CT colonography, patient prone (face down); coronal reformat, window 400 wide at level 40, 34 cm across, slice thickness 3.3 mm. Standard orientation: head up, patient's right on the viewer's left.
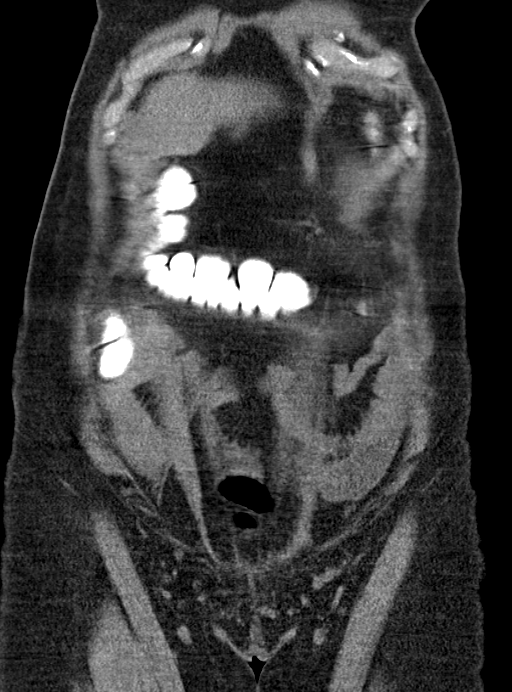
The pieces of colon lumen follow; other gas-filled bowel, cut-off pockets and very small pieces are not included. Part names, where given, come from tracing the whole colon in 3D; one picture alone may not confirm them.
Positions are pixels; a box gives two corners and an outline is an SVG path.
The open lumen of the colon shows in 5 places.
1. Loop of colon, on the patient's right: x1=102 y1=342 x2=129 y2=375; 1.4 cm wide; filled with fluid, tagged bright, near 840 HU.
2. Loop of colon, on the patient's right: x1=107 y1=322 x2=119 y2=340; 0.6 cm wide; fluid-filled, almost no gas, tagged bright, near 520 HU.
3. Loop of colon, on the patient's right: outline M180 254L190 255L196 261H223L228 265L227 278L236 285L241 266L247 261H259L273 275L297 277L304 285L306 302L267 313L258 305L249 310L240 305L230 309L221 304L199 303L190 297H176L151 281L152 269L147 264L152 257L169 260Z; 2.9 cm wide; fluid-filled, almost no gas, tagged (760 HU).
4. Loop of colon, on the patient's right: x1=160 y1=170 x2=193 y2=207; 1.9 cm wide; fluid-filled, almost no gas, contrast-tagged, about 840 HU.
5. Loop of colon, on the patient's right: x1=163 y1=218 x2=182 y2=239; 1.2 cm wide; filled with fluid, tagged bright, near 580 HU.